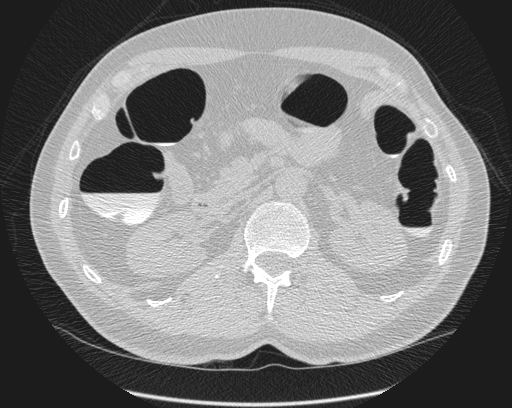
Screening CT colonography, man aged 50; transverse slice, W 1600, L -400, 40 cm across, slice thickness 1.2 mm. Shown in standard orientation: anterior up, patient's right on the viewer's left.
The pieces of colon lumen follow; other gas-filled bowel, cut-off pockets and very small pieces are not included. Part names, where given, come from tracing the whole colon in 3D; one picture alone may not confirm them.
Pixels: a box is [left, top, right, bottom], an outline [x, y, x, y, ...], a point [x, y].
Position: supine (lying on the back), as the fluid layers on the posterior side.
Level: about 12 cm above the top of the iliac crests. Colon lumen: 6 pieces.
Colonic loop, on the patient's right, at [80, 142, 163, 225]: 5.3 cm wide, 40% of it is fluid, contrast-tagged, about 260 HU, up to 28 mm deep, fluid at [80, 190, 162, 225]. Colonic loop, on the patient's right, at outline [121, 109, 130, 127, 132, 133, 131, 137, 125, 136, 120, 131, 117, 125, 116, 116, 119, 110]: 0.9 cm wide, no fluid. Colonic loop, on the patient's right, at [126, 69, 205, 141]: 4.8 cm wide, gas, with bright residue at its wall. Colonic loop, on the patient's left, at [281, 74, 346, 126]: 3.8 cm wide, gas only. Colonic loop, on the patient's left, at [375, 106, 414, 153]: 2.5 cm wide, filled with gas. Colonic loop, on the patient's left, at [397, 139, 436, 235]: 2.7 cm wide, fluid fills about 10%, near 190 HU, up to 9 mm deep, fluid at [403, 225, 430, 235].